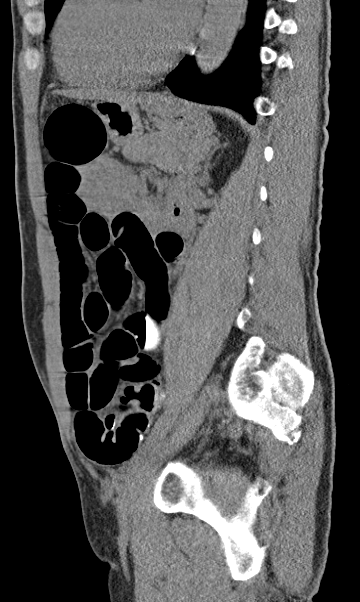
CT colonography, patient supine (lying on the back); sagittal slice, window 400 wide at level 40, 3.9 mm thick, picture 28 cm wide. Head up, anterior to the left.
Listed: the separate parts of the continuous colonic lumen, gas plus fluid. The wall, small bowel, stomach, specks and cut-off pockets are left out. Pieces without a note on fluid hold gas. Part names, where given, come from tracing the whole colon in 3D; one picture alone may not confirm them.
Positions are pixels; a box gives two corners and an outline is an SVG path.
The plane lies 4 cm left of the midline. 4 separate pieces of colon lumen.
1. Transverse colon: x1=45 y1=105 x2=105 y2=163; 3.8 cm wide.
2. Sigmoid colon: outline M82 413L91 414L100 422L102 430L98 441L101 445L105 443L111 432L109 441L116 444L118 429L122 428L125 423L128 424L137 435L136 445L129 455L114 463L100 462L96 457H89L79 444L76 433V419Z; 1.9 cm wide.
3. Sigmoid colon: x1=131 y1=418 x2=145 y2=429; 0.7 cm wide.
4. Sigmoid colon: x1=141 y1=386 x2=152 y2=410; 0.9 cm wide.